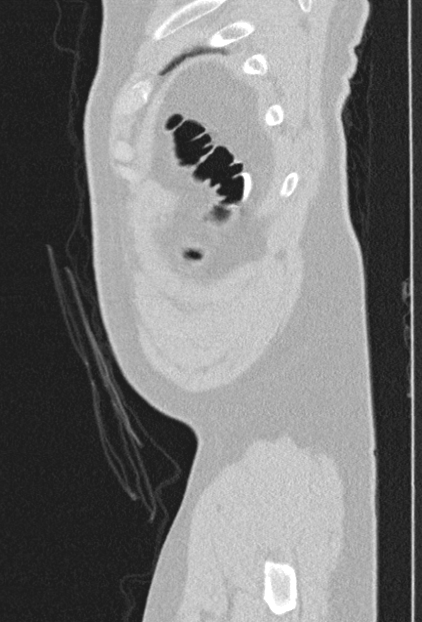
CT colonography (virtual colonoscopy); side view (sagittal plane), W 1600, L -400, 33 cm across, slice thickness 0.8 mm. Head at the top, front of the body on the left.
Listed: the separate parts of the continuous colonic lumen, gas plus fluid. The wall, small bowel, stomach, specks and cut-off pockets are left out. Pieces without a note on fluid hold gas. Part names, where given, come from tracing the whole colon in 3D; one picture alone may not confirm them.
Boxes give (left top right bottom), outlines (x y x y ...) and points (x y), in pixels.
Patient supine (lying on the back): fluid settles along the back wall.
The plane lies 15 cm left of the midline. Colon lumen: 3 pieces.
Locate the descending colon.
(167 115 181 128), 0.7 cm wide; (174 121 211 164), 1.7 cm wide; outline (218 147 224 148 235 158 235 161 228 164 230 167 241 164 241 170 233 174 232 179 241 176 242 172 248 174 249 177 248 192 245 196 242 194 238 200 232 202 223 202 227 196 217 192 221 187 220 182 212 185 210 177 203 179 196 176 194 172), 1.9 cm wide, fluid fills about 10%, contrast-tagged, about 740 HU, up to 7 mm deep, fluid at (241 172 249 196).